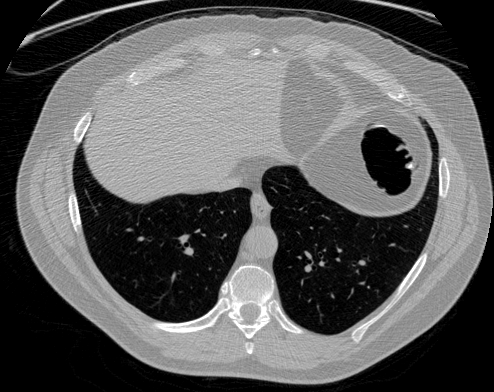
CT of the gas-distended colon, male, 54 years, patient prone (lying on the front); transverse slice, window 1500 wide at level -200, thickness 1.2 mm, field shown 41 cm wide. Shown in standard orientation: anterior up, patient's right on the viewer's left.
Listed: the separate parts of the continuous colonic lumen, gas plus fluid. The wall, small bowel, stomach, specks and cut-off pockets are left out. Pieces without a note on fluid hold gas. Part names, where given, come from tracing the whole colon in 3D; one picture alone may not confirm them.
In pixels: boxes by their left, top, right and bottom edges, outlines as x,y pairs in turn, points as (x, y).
Height: about 23 cm above the iliac crests. The open lumen of the colon shows in one place.
Splenic flexure, on the patient's left, at (l=361, t=128, r=411, b=194): 2.9 cm wide, gas-filled; some tagged residue lies along the wall.